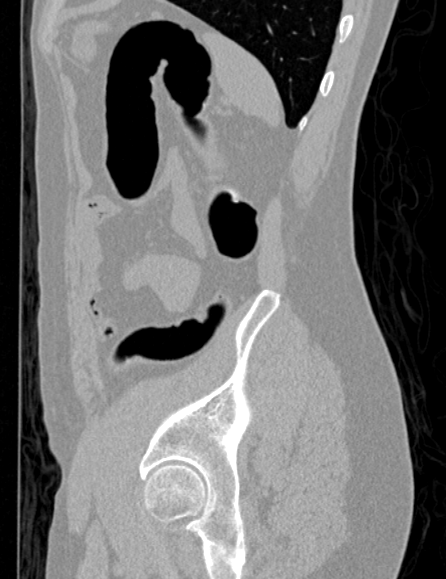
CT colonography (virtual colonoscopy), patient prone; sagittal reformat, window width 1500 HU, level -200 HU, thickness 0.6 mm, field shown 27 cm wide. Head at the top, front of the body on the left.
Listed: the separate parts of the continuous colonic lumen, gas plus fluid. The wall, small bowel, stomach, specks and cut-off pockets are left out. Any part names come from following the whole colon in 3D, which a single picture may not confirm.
In pixels: boxes by their left, top, right and bottom edges, outlines as x,y pairs in turn, points as (x, y).
The plane lies 8 cm left of the midline. 3 separate pieces of colon lumen.
Left colic (splenic) flexure running into the transverse colon at outline (152,21,168,21,189,30,203,47,210,62,207,94,192,117,196,124,191,124,183,106,165,84,168,60,159,60,148,77,157,159,145,191,125,197,107,166,108,75,112,55,123,35,143,22): 3.0 cm wide, gas-filled, no fluid. Sigmoid-descending junction at outline (217,305,221,306,221,317,209,338,197,350,175,359,155,359,140,353,123,357,117,355,119,345,133,333,143,328,177,328,185,320,192,319,202,324,209,317,210,307): 1.9 cm wide, no fluid. Descending colon at (l=209, t=193, r=256, b=256): 2.6 cm wide, no fluid.